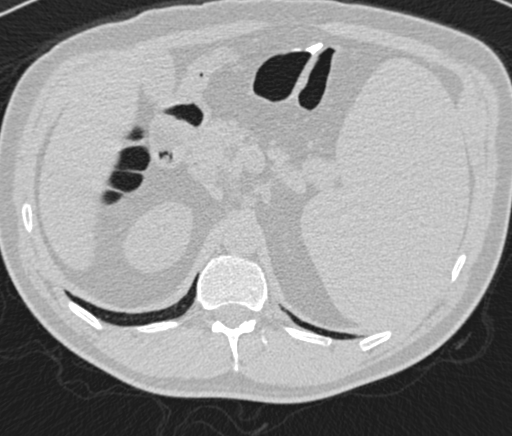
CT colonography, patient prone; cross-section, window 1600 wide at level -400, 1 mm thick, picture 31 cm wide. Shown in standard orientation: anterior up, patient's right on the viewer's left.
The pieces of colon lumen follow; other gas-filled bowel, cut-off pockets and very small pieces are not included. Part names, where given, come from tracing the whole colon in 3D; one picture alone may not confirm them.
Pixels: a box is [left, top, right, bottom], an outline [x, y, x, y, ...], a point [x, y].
The slice lies about 13 cm above the iliac crests. Colon lumen: 4 pieces.
1. Colon, on the patient's right: [111, 171, 141, 190]; 1.1 cm wide; gas only.
2. Colon, on the patient's right: [119, 147, 148, 169]; 1.3 cm wide; gas only.
3. Colon, on the patient's left: outline [311, 45, 312, 52, 285, 97, 272, 100, 254, 90, 257, 72, 265, 62, 275, 56, 289, 54, 291, 49, 305, 48]; 2.3 cm wide; 5% of it is fluid, contrast-tagged, about 320 HU, up to 6 mm deep, fluid at [290, 45, 312, 53].
4. Colon, on the patient's left: outline [328, 48, 333, 51, 330, 56, 329, 68, 323, 91, 318, 102, 312, 108, 307, 108, 301, 105, 299, 95, 307, 86, 310, 74, 320, 58, 319, 56]; 1.2 cm wide; gas only.